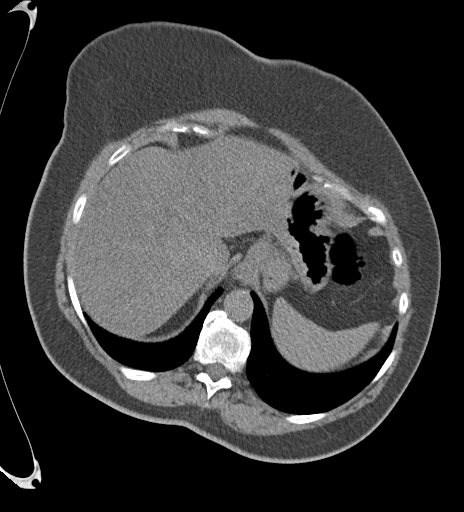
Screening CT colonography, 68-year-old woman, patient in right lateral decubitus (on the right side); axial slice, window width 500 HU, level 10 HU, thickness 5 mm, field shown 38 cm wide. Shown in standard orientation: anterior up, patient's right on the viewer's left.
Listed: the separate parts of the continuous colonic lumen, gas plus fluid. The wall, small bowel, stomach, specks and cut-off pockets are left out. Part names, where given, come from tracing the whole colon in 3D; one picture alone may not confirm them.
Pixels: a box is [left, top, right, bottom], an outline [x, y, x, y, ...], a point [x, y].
The slice lies about 16 cm above the top of the iliac crests. 2 separate pieces of colon lumen.
1. Left colic (splenic) flexure, on the patient's left: [333, 243, 352, 262]; 1.4 cm wide; gas-filled, no fluid.
2. Left colic (splenic) flexure, on the patient's left: [337, 266, 351, 279]; 1.0 cm wide; filled with gas.
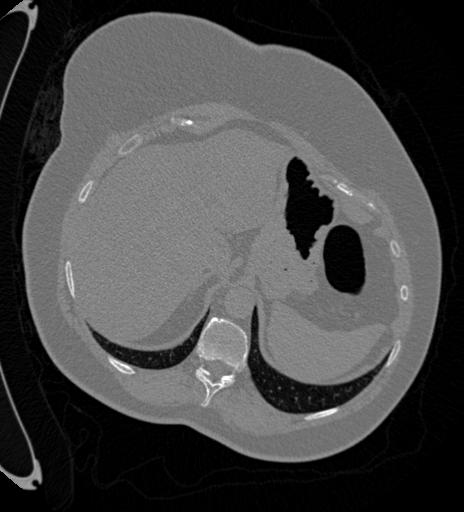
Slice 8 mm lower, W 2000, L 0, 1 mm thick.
Colon lumen: one piece.
1. Left colic (splenic) flexure, on the patient's left: [324, 225, 364, 293]; 3.1 cm wide; gas only.
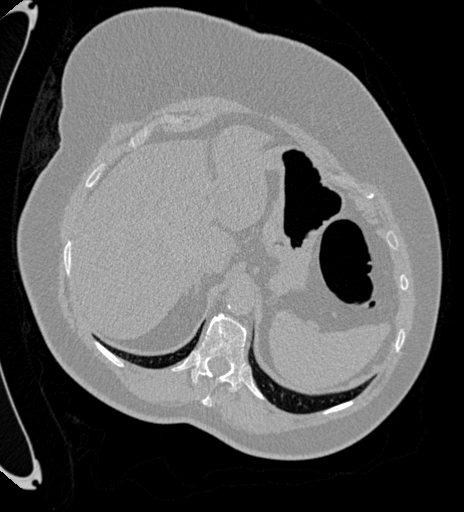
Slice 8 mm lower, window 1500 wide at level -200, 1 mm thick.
The open lumen of the colon shows in one place.
1. Left colic (splenic) flexure, on the patient's left: [320, 220, 372, 302]; 3.9 cm wide; no fluid.